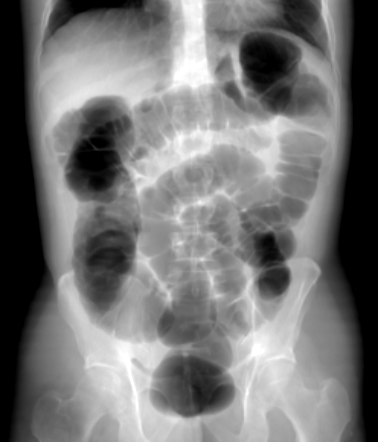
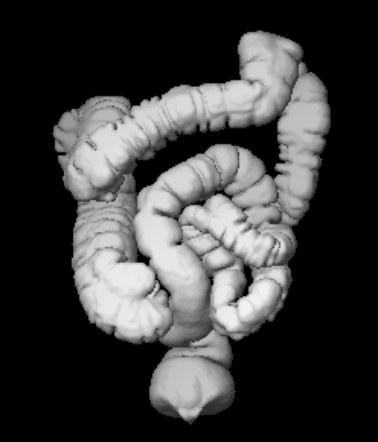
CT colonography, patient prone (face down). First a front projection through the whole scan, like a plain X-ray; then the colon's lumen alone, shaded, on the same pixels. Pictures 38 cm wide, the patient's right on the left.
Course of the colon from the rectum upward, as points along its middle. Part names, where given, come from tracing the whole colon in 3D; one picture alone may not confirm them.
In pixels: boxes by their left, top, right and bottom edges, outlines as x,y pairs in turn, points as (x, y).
Rectum: (188, 413) -> (171, 391) -> (194, 372) -> (205, 356).
Rectosigmoid region: (205, 356) -> (186, 332) -> (189, 313).
Sigmoid colon: (189, 313) -> (192, 289) -> (169, 257) -> (152, 223) -> (167, 190) -> (200, 174) -> (234, 165) -> (255, 198) -> (269, 234) -> (277, 247) -> (257, 247) -> (229, 222) -> (212, 212) -> (211, 250) -> (227, 283) -> (227, 316) -> (255, 310) -> (277, 285).
Junction of the sigmoid and descending colon: (277, 285) -> (276, 279) -> (271, 265) -> (262, 254).
Descending colon: (262, 254) -> (255, 220) -> (286, 211) -> (297, 185) -> (300, 146) -> (311, 110) -> (296, 101) -> (277, 82) -> (268, 66).
Splenic flexure: (268, 66) -> (269, 51) -> (271, 65) -> (270, 84).
Transverse colon: (270, 84) -> (248, 106) -> (209, 107) -> (170, 116) -> (138, 136) -> (107, 161) -> (88, 187) -> (91, 164) -> (106, 129).
Right colic (hepatic) flexure: (106, 129) -> (98, 113) -> (81, 132).
Ascending colon: (81, 132) -> (94, 167) -> (110, 199) -> (109, 233) -> (106, 260) -> (106, 265).
Cecum-ascending junction: (106, 265) -> (102, 292).
Cecum: (102, 292) -> (132, 311) -> (142, 313).
Centerline length 201 cm. Lumen volume: 3,080 mL gas, 80 mL fluid. Widest in the rectum, 5.6 cm. The splenic flexure is 21 cm and the hepatic flexure 14 cm above the top of the iliac crests. A sigmoid loop reaches 9 cm above the top of the iliac crests.